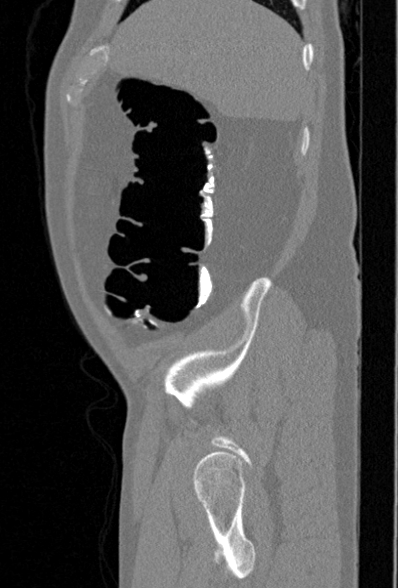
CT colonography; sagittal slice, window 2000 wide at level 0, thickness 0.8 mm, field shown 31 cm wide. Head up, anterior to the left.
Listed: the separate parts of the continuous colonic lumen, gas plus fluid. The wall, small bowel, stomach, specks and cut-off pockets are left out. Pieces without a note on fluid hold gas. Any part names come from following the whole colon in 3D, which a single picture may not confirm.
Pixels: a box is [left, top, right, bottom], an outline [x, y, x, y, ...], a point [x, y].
The fluid lies against the posterior wall of the bowel, so the patient is supine (lying on the back).
The plane lies 12 cm right of the midline. Colon lumen: one piece.
Ascending colon running into the cecum at [105, 79, 215, 322]: 5.6 cm wide, 5% of it is fluid, tagged (880 HU), up to 13 mm deep, fluid at [198, 145, 214, 248] and [194, 264, 212, 306].